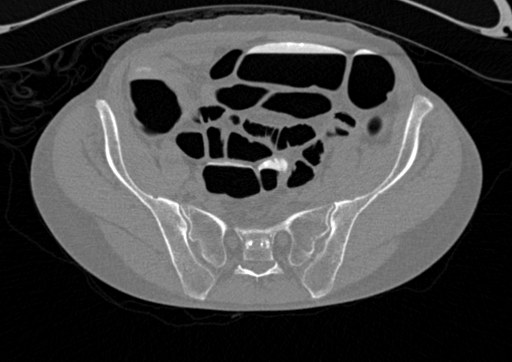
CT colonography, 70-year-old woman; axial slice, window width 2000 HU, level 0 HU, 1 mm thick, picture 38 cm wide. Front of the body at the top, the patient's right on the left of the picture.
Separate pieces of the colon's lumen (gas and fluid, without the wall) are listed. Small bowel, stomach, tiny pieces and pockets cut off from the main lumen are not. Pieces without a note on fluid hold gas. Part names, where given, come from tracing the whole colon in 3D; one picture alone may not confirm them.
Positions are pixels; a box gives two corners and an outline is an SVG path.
Patient prone (face down): fluid settles along the front wall.
The slice lies about 5 cm below the iliac crests. 4 separate pieces of colon lumen.
1. Cecum, on the patient's right: x1=130 y1=64 x2=180 y2=132; 3.1 cm wide; 15% of it is fluid, near 130 HU, up to 12 mm deep, fluid at x1=130 y1=64 x2=159 y2=79.
2. Sigmoid colon, near the midline: x1=203 y1=159 x2=284 y2=197; 2.6 cm wide; about 25% fluid, tagged bright, near 310 HU, fluid at x1=261 y1=159 x2=284 y2=169 and x1=209 y1=160 x2=260 y2=178.
3. Sigmoid colon, on the patient's left: x1=237 y1=42 x2=345 y2=89; 3.2 cm wide; about 20% fluid, tagged bright, near 700 HU, up to 10 mm deep, fluid at x1=251 y1=42 x2=339 y2=54.
4. Sigmoid colon, on the patient's left: x1=348 y1=50 x2=393 y2=108; 3.1 cm wide; under 5% fluid, tagged (830 HU), up to 4 mm deep, fluid at x1=358 y1=50 x2=372 y2=54.